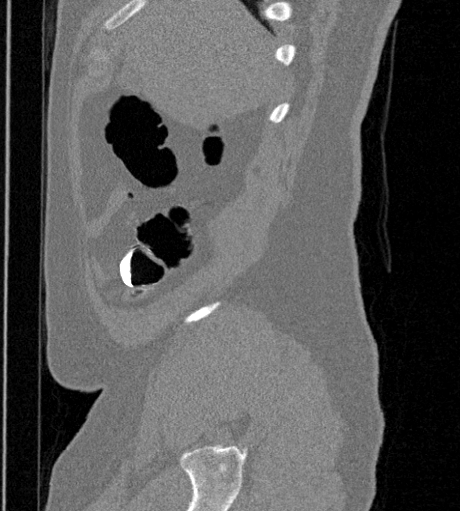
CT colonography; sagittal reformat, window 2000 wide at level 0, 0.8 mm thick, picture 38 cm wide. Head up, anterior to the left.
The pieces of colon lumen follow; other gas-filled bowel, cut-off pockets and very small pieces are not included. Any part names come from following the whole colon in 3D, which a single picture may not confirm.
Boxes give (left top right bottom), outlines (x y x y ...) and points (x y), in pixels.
The fluid lies against the front wall of the bowel, so the patient is prone (face down).
The plane lies 14 cm right of the midline. Colon lumen: 4 pieces.
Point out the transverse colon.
Outline (130 96 147 102 160 118 156 127 166 128 167 134 156 148 167 148 174 156 176 174 168 184 143 184 114 152 113 144 107 141 105 129 111 122 114 104 122 97), 4.0 cm wide, filled with gas.
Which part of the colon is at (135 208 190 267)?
Cecum near the ascending colon, 2.6 cm wide, a trace of fluid.
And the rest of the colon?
Cecum, (120 250 163 286), 2.6 cm wide, about 30% fluid, contrast-tagged, about 2420 HU, up to 12 mm deep, fluid at (120 250 134 285).
Ascending colon near the right colic (hepatic) flexure, (203 137 222 164), 1.6 cm wide, gas only.